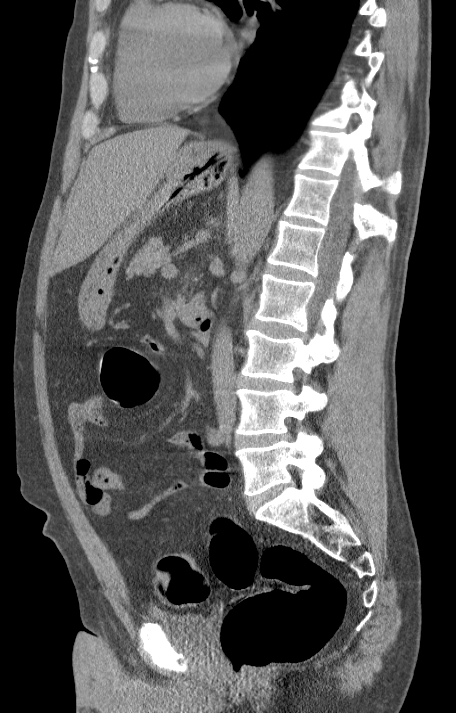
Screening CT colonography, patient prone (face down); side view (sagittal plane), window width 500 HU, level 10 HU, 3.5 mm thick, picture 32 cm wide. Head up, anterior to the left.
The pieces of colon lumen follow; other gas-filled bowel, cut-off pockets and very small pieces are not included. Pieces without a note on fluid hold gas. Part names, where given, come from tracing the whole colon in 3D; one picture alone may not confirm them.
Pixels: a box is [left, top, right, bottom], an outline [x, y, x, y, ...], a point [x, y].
The plane lies in the midline. The open lumen of the colon shows in 4 places.
1. Transverse colon: [101, 349, 156, 406]; 3.3 cm wide.
2. Sigmoid colon: outline [170, 557, 183, 560, 193, 575, 200, 575, 199, 583, 201, 589, 206, 593, 207, 591, 204, 598, 200, 600, 185, 600, 184, 602, 176, 602, 175, 600, 173, 602, 169, 598, 168, 590, 173, 580, 174, 571, 168, 566, 160, 566, 160, 563, 163, 559]; 2.0 cm wide.
3. Sigmoid colon: [211, 521, 256, 588]; 3.1 cm wide.
4. Rectum near the sigmoid colon: outline [278, 547, 301, 555, 338, 583, 344, 597, 342, 613, 331, 635, 309, 656, 296, 661, 243, 662, 235, 669, 222, 639, 223, 625, 230, 613, 245, 600, 273, 591, 298, 596, 316, 587, 312, 582, 293, 583, 263, 572, 265, 552]; 4.7 cm wide.